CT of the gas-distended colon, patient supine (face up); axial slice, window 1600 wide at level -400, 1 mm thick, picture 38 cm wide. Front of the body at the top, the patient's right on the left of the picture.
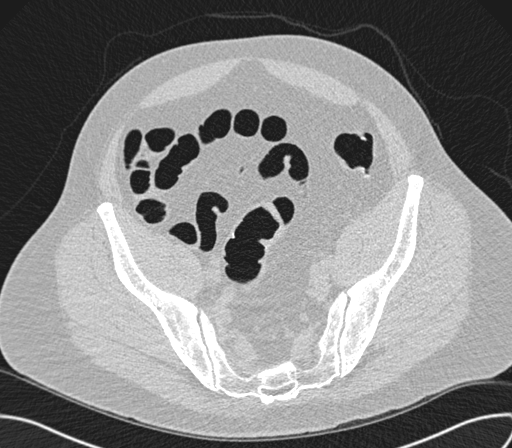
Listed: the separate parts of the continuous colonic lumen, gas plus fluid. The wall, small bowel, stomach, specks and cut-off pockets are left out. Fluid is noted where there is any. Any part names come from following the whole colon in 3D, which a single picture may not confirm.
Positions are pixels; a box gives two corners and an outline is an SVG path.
Height: about 8 cm below the top of the iliac crests. Colon lumen: 3 pieces.
1. Sigmoid colon, near the midline: outline M260 207L270 214L278 226L271 237H261L257 240L263 247V254L256 261L260 265L256 275L244 281L233 279L226 272V267L230 264L225 259L226 245L230 239L236 237L235 231L245 216Z; 2.5 cm wide.
2. Sigmoid colon, near the midline: outline M284 197L291 202L293 209L292 215L287 222L284 221L273 202L277 198Z; 1.2 cm wide.
3. Sigmoid colon, on the patient's left: x1=334 y1=133 x2=371 y2=168; 2.0 cm wide.
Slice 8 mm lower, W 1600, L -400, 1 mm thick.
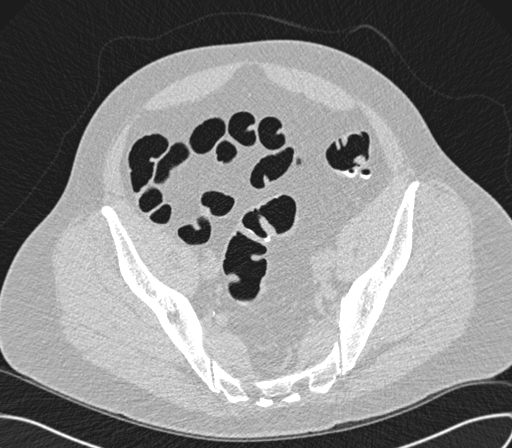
The open lumen of the colon shows in 3 places.
1. Sigmoid colon, near the midline: outline M238 232L265 248L263 253H251L249 256L255 262L264 259L265 269L264 274L260 277L256 294L254 297L246 299L237 298L231 294L229 287L233 283H239L241 278L233 271L226 273L223 265L229 243Z; 1.8 cm wide.
2. Sigmoid colon, near the midline: outline M283 195L290 197L295 207L293 221L286 230L277 232L275 227L260 213L257 214V222L265 233V236L257 234L244 225L243 218L247 213L253 212L255 209L259 212L262 206Z; 2.1 cm wide; gas-filled; some tagged residue lies along the wall.
3. Sigmoid colon, on the patient's left: outline M362 132L368 137L367 158L364 154L360 153L352 159V162L359 168V172L362 175L363 170H368L369 176L367 178L359 175L350 177L337 172L336 168L330 164L327 158V150L334 143L338 151L341 148L339 140L341 145L345 147L351 135L361 137Z; 1.6 cm wide; 15% of it is fluid, tagged bright, near 430 HU, fluid at x1=336 y1=165 x2=369 y2=178.
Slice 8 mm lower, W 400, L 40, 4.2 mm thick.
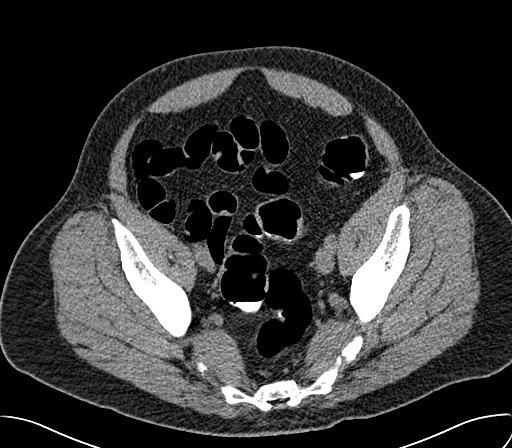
The open lumen of the colon shows in 6 places.
1. Sigmoid colon, near the midline: x1=222 y1=256 x2=265 y2=310; 2.4 cm wide; 15% of it is fluid, tagged bright, near 770 HU, up to 9 mm deep, fluid at x1=230 y1=299 x2=260 y2=310.
2. Sigmoid colon, near the midline: x1=234 y1=236 x2=260 y2=250; 1.0 cm wide.
3. Sigmoid colon, near the midline: x1=245 y1=216 x2=259 y2=233; 0.8 cm wide.
4. Sigmoid colon, near the midline: x1=260 y1=202 x2=299 y2=237; 2.1 cm wide.
5. Sigmoid colon near the rectum, near the midline: outline M278 273H287L296 280L298 293L307 303L309 316L297 335L285 339L271 352H266L262 351L260 345L263 329L272 322L279 323L283 327L287 320L284 307L273 306L267 300L271 277Z; 2.2 cm wide.
6. Sigmoid colon, on the patient's left: x1=323 y1=138 x2=363 y2=177; 2.4 cm wide; 5% of it is fluid, tagged (880 HU), up to 6 mm deep, fluid at x1=350 y1=170 x2=363 y2=177.